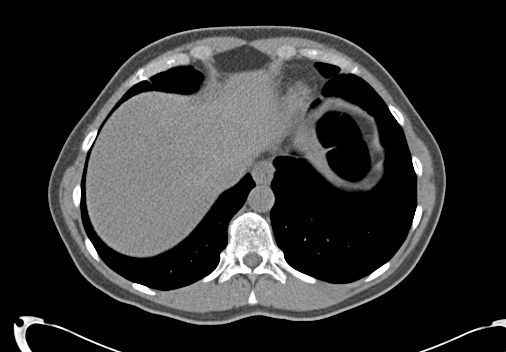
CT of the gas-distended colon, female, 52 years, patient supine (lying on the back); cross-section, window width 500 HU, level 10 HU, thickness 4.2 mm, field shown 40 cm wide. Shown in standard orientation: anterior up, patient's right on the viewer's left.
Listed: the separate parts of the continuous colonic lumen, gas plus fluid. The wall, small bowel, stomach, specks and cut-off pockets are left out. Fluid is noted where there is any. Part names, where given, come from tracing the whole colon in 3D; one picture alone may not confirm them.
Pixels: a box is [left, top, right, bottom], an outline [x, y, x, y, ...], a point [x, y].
Level: about 20 cm above the iliac crests. Colon lumen: 2 pieces.
1. Left colic (splenic) flexure, on the patient's left: [319, 115, 357, 146]; 2.1 cm wide.
2. Left colic (splenic) flexure, on the patient's left: [329, 141, 366, 178]; 2.5 cm wide.
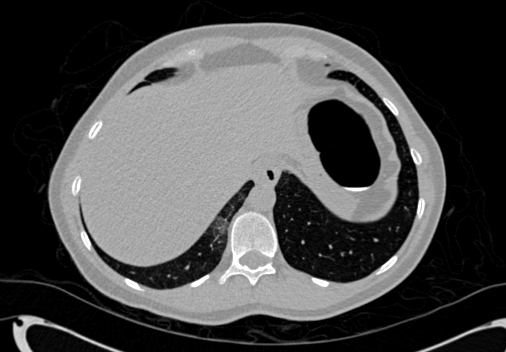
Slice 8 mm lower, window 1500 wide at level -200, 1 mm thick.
The open lumen of the colon shows in one place.
1. Left colic (splenic) flexure, on the patient's left: [308, 100, 379, 190]; 4.3 cm wide.
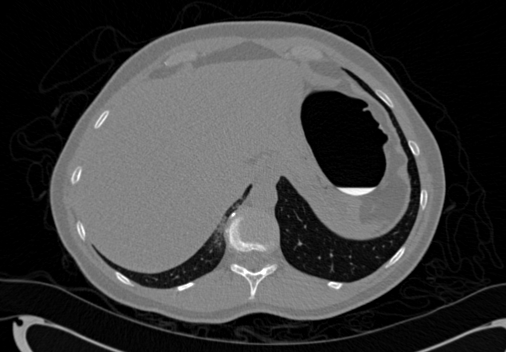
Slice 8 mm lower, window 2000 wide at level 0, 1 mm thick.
Colon lumen: one piece.
1. Left colic (splenic) flexure, on the patient's left: [301, 91, 386, 195]; 5.4 cm wide; 5% of it is fluid, tagged (900 HU), up to 8 mm deep, fluid at [338, 186, 374, 195].